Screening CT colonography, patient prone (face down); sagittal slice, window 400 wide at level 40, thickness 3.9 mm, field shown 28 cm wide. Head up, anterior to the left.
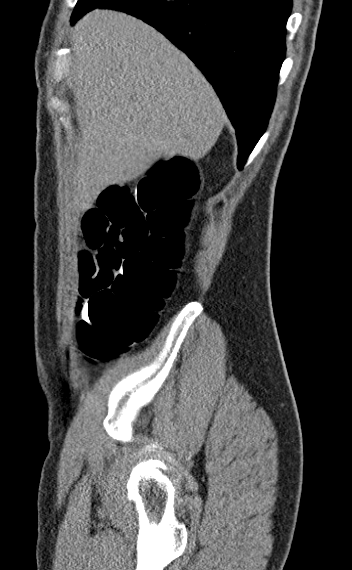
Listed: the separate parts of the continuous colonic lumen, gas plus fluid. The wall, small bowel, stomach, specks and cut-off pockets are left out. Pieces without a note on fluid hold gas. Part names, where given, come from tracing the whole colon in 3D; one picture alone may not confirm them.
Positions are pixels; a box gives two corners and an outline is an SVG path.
The plane lies 11 cm right of the midline. One piece of colon lumen.
1. Colonic loop: outline M173 159L192 164L198 182L195 190L184 198L189 205L180 224L176 265L166 268L173 272L172 286L166 296L154 295L162 304L150 310L156 317L140 339L128 336L130 343L122 349L93 356L80 336L82 322L92 330L95 327L89 316L90 299L106 290L116 297L112 288L119 275L133 281L124 273L125 261L140 254L156 264L142 250L151 236L168 237L152 231L147 216L159 209L143 208L138 186L151 171Z; 3.4 cm wide; gas, with bright residue at its wall.